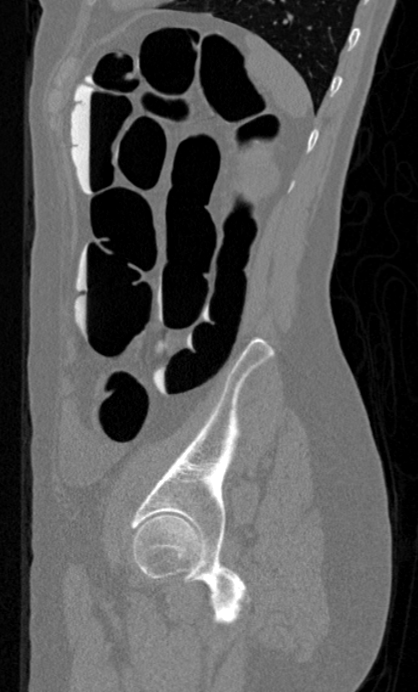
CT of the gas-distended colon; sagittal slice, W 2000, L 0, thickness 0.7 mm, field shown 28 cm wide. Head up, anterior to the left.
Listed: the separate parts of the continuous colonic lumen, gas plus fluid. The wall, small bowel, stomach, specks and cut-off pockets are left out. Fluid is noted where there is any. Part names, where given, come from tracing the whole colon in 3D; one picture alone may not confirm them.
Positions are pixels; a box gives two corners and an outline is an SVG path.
Position: prone, as the fluid layers on the anterior side.
The plane lies 7 cm left of the midline. The open lumen of the colon shows in 11 places.
1. Colonic loop: x1=71 y1=86 x2=131 y2=194; 3.3 cm wide; about 40% fluid, tagged (780 HU), up to 15 mm deep, fluid at x1=71 y1=86 x2=93 y2=194.
2. Colonic loop: x1=74 y1=187 x2=156 y2=355; 4.5 cm wide; about 10% fluid, tagged bright, near 540 HU, up to 10 mm deep, fluid at x1=74 y1=246 x2=88 y2=338.
3. Colonic loop: outline M109 54H113L116 58H122L124 55L131 58V71L125 72L121 77L127 81L137 80L136 87L128 91H122L108 89L97 83L90 84L86 82L85 78L87 75L94 73L98 63L104 56Z; 1.8 cm wide; 5% of it is fluid, tagged (660 HU), up to 7 mm deep, fluid at x1=85 y1=73 x2=95 y2=84.
4. Colonic loop: x1=100 y1=372 x2=147 y2=440; 2.8 cm wide.
5. Colonic loop: x1=118 y1=117 x2=165 y2=189; 3.0 cm wide.
6. Colonic loop: x1=140 y1=28 x2=198 y2=93; 3.6 cm wide.
7. Colonic loop: outline M147 94H151L167 102L178 100L182 101L187 108L186 115L179 119H175L168 116L158 115L157 113L148 110L143 102V97Z; 1.2 cm wide.
8. Colonic loop: outline M240 203L248 207L256 230L241 270L245 287L234 341L223 363L206 380L185 391L163 393L154 381V373L167 366L181 350L196 353L195 328L203 322L212 326L216 323L210 315V303L215 292L217 259L224 243L226 220Z; 2.4 cm wide; fluid fills about 5%, tagged bright, near 670 HU, up to 9 mm deep, fluid at x1=154 y1=367 x2=167 y2=393.
9. Colonic loop: x1=157 y1=135 x2=219 y2=327; 3.3 cm wide; under 5% fluid, tagged (430 HU), up to 5 mm deep, fluid at x1=157 y1=285 x2=164 y2=323.
10. Colonic loop: outline M211 35L221 36L242 56L246 76L263 101L262 110L229 121L210 104L201 83L200 69L202 43Z; 3.0 cm wide.
11. Colonic loop: outline M268 114L276 118L277 120L278 124L275 134L271 136L255 135L242 141L238 138V130L241 126L251 122L256 118L267 116Z; 1.4 cm wide.